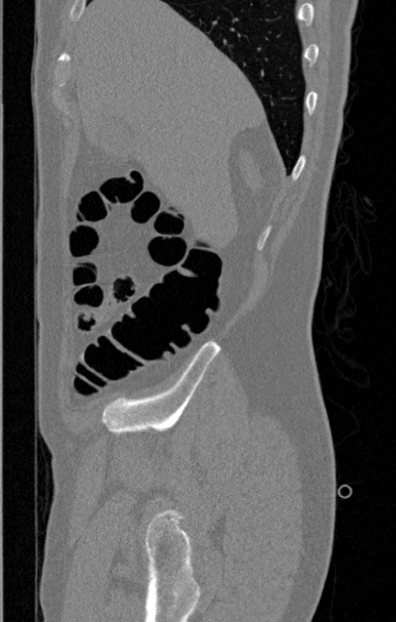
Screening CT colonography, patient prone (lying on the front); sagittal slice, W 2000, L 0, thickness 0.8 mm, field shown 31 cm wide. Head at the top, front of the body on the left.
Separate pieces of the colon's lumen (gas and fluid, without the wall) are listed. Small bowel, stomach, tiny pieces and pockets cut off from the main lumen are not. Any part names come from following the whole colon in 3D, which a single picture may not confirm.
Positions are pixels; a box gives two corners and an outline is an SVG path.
The plane lies 11 cm right of the midline. Colon lumen: 4 pieces.
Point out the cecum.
x1=74 y1=377 x2=96 y2=394, 0.8 cm wide, no fluid; x1=77 y1=364 x2=105 y2=385, 0.6 cm wide, gas-filled, no fluid; cecum near the ascending colon, outline M102 336L122 354L127 355L141 365H136L134 369H129L125 375L116 379L109 378L90 366L85 360V351L90 344L99 347L98 339Z, 2.3 cm wide, gas-filled, no fluid.
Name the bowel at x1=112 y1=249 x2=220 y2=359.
Ascending colon near the cecum, 3.7 cm wide, gas only.